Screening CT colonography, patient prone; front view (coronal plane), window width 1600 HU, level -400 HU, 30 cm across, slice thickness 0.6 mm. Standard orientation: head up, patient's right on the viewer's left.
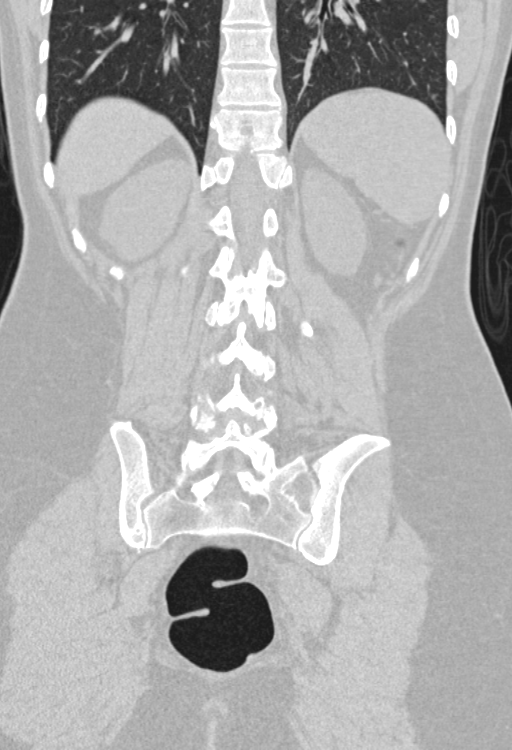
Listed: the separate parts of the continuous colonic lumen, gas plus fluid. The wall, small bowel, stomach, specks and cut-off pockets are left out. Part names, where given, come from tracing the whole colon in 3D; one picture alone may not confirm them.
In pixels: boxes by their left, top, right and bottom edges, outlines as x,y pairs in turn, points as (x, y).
One piece of colon lumen.
Rectum near the sigmoid colon at (l=166, t=548, r=273, b=670): 3.6 cm wide, gas only.